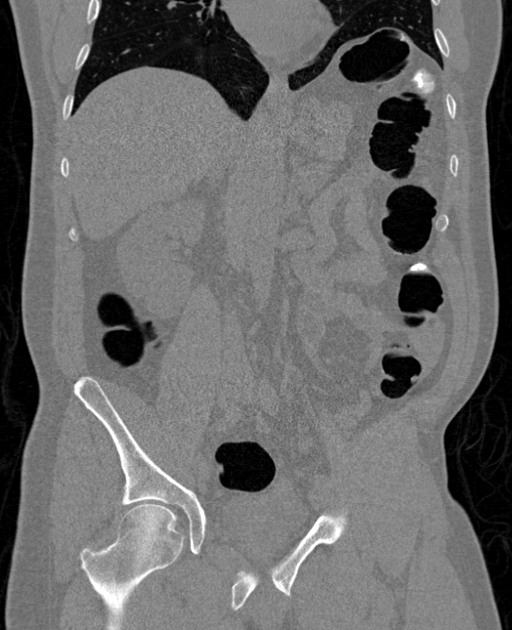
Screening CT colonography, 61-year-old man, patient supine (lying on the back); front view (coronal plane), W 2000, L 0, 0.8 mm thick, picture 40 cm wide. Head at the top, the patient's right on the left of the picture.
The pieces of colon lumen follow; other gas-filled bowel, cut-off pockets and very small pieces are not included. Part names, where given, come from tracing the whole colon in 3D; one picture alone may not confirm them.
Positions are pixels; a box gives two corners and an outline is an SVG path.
Colon lumen: 9 pieces.
| Part | Side | Place | Width | Content |
| --- | --- | --- | --- | --- |
| ascending colon | on the patient's right | outline M106 295H117L126 302L143 336L141 353L137 361L129 365H123L110 357L103 343L108 332L132 329L122 323L110 325L103 322L98 307Z | 2.5 cm | filled with gas |
| upper rectum or lowest sigmoid colon | near the midline | x1=216 y1=443 x2=274 y2=491 | 3.6 cm | filled with gas |
| left colic (splenic) flexure | on the patient's left | x1=339 y1=30 x2=408 y2=81 | 3.0 cm | filled with gas |
| descending colon | on the patient's left | outline M404 93L415 94L422 100L423 109L429 112V118L426 126L422 125L419 131L414 132L416 141L407 149L413 154L409 170L403 176H397L393 174L398 169L396 167L386 170L375 164L370 153V139L376 124L395 122L378 117L382 102L392 97L404 101L414 98Z | 2.9 cm | filled with gas |
| sigmoid-descending junction | on the patient's left | outline M385 355L391 359L406 358L407 356L408 358L410 356L419 365L420 370L418 374L414 373L409 378L411 384L400 395L389 396L385 394L381 388V384L384 380L392 382L396 379L394 376L385 372L382 363Z | 1.7 cm | filled with gas |
| descending colon | on the patient's left | x1=382 y1=185 x2=435 y2=253 | 3.4 cm | filled with gas |
| descending colon | on the patient's left | x1=399 y1=275 x2=442 y2=311 | 2.6 cm | filled with gas |
| descending colon | on the patient's left | x1=406 y1=318 x2=423 y2=325 | 0.6 cm | gas-filled, no fluid |
| left colic (splenic) flexure | on the patient's left | x1=414 y1=73 x2=433 y2=90 | 0.9 cm | fluid-filled, almost no gas, tagged bright, near 820 HU |